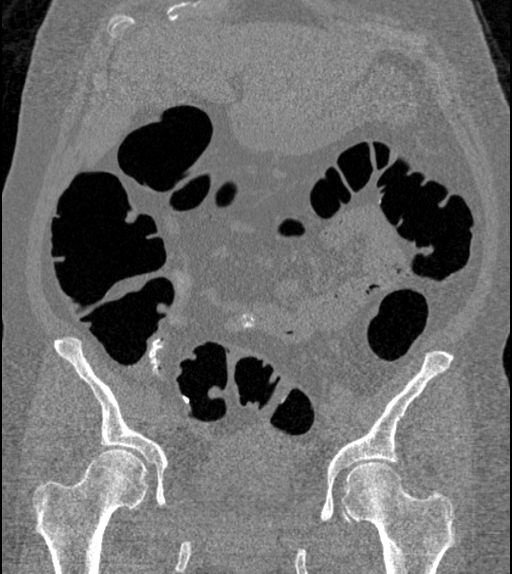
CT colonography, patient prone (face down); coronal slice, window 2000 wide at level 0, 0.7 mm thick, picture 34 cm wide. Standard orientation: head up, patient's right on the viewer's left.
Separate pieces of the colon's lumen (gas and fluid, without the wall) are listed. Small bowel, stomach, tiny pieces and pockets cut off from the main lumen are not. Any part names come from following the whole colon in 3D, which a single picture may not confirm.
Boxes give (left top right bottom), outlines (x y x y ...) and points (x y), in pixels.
Colon lumen: 14 pieces.
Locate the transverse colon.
On the patient's right, outline (203 175 206 175 209 180 207 192 203 198 197 205 190 207 189 209 176 209 170 201 173 194 176 191 184 188 192 180 202 177), 1.4 cm wide, filled with gas; near the midline, (217 184 234 205), 1.0 cm wide, gas only; on the patient's left, (280 221 303 234), 0.9 cm wide, gas-filled, no fluid; on the patient's left, outline (329 168 333 168 338 174 340 181 348 191 349 199 346 203 339 199 337 210 328 217 322 217 317 213 311 203 311 193 319 180 327 177 326 172), 1.9 cm wide, filled with gas; on the patient's left, (338 143 371 190), 1.9 cm wide, no fluid; on the patient's left, (374 143 388 168), 0.9 cm wide, no fluid; on the patient's left, outline (398 160 407 167 404 174 408 177 413 173 421 175 420 186 428 182 443 186 446 193 436 204 439 208 445 207 451 196 459 196 470 213 467 259 441 279 413 270 416 256 429 257 435 247 430 243 418 246 414 238 403 237 397 229 404 221 402 216 392 223 381 206 386 185 378 185 378 180), 2.9 cm wide, gas-filled, no fluid.
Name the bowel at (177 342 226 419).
Sigmoid colon, 2.1 cm wide, gas, with bright residue at its wall.
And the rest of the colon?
Cecum-ascending junction, on the patient's right, outline (100 172 114 175 124 190 129 209 123 220 127 224 134 223 140 214 152 219 155 232 144 238 161 239 165 257 155 270 118 279 100 299 82 305 61 287 55 263 66 257 52 254 52 224 54 218 61 216 57 212 60 197 77 175), 4.7 cm wide, filled with gas.
Cecum, on the patient's right, outline (157 278 164 278 171 284 172 300 169 304 156 303 155 311 164 316 158 319 156 329 146 338 145 350 139 359 125 365 114 359 92 332 92 322 81 318 104 303 141 290 150 280), 3.4 cm wide, gas only.
Hepatic flexure, on the patient's right, (118 106 211 190), 4.0 cm wide, no fluid.
Sigmoid colon, near the midline, outline (247 357 253 357 257 361 261 361 262 368 267 366 272 368 267 380 269 385 279 378 268 398 260 407 258 400 247 400 244 405 242 404 239 386 235 380 237 363), 2.0 cm wide, gas only.
Sigmoid colon, near the midline, outline (296 389 306 396 313 416 312 422 305 432 291 434 285 429 274 426 271 418 277 408 288 398 290 392), 2.2 cm wide, gas-filled, no fluid.
Descending colon, on the patient's left, (368 290 427 360), 3.1 cm wide, filled with gas.